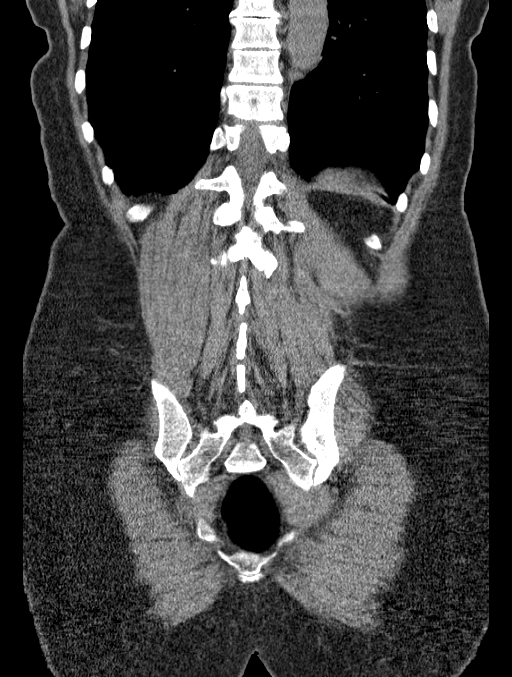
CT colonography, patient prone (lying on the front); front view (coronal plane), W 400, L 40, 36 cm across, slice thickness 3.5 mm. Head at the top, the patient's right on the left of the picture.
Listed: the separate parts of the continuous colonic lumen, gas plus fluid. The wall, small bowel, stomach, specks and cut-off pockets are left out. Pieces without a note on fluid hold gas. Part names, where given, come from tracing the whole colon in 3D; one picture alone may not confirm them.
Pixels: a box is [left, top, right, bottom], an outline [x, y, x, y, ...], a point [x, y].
One piece of colon lumen.
1. Rectum near the sigmoid colon, near the midline: [225, 480, 275, 544]; 3.1 cm wide.